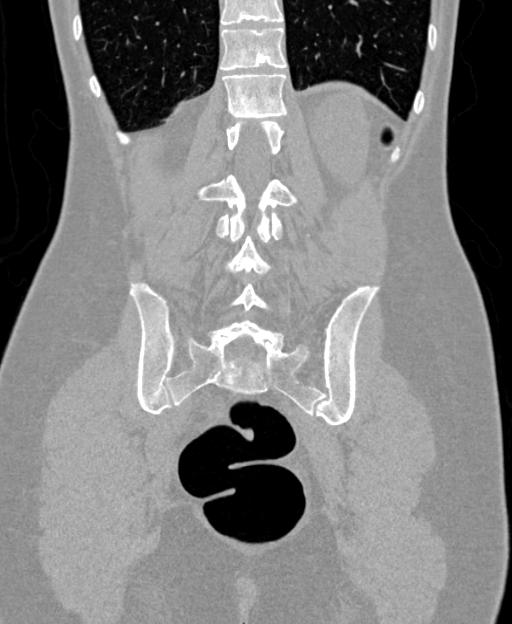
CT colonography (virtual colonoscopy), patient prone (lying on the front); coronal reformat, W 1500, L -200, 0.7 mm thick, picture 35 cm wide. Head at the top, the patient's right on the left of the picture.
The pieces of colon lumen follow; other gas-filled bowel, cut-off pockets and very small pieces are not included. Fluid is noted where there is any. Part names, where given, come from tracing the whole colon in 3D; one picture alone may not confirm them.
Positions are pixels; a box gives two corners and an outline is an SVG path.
The open lumen of the colon shows in one place.
| Part | Side | Place | Width |
| --- | --- | --- | --- |
| stretch from the rectum to the sigmoid colon | across the midline | x1=179 y1=403 x2=304 y2=541 | 4.7 cm |